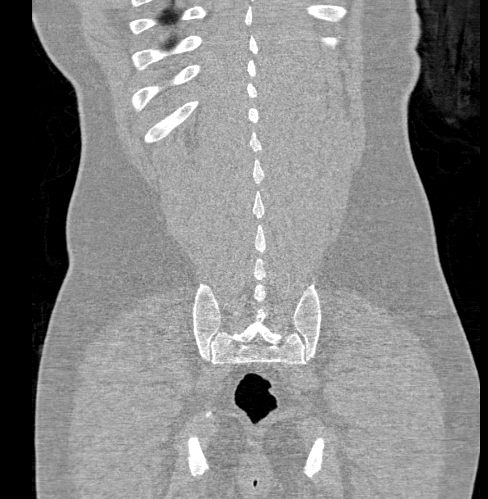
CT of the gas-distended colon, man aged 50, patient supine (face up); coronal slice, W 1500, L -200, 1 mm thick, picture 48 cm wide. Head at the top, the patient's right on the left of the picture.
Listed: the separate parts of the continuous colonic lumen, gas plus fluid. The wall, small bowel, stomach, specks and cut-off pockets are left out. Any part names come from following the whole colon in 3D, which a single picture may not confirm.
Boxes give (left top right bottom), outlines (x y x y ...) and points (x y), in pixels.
The open lumen of the colon shows in one place.
1. Rectum, near the midline: outline (247 374 256 374 269 383 270 387 267 388 267 391 274 397 276 406 253 423 247 412 237 405 235 400 237 387); 3.2 cm wide; gas-filled, no fluid.